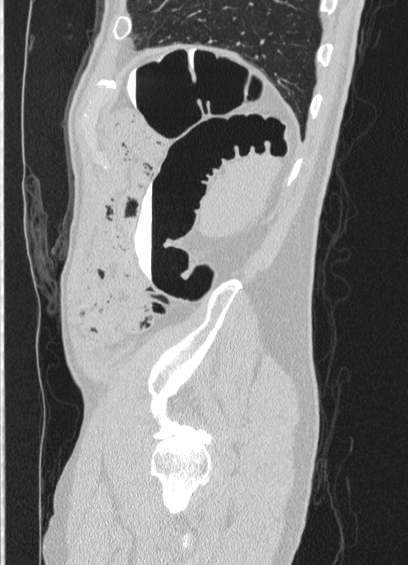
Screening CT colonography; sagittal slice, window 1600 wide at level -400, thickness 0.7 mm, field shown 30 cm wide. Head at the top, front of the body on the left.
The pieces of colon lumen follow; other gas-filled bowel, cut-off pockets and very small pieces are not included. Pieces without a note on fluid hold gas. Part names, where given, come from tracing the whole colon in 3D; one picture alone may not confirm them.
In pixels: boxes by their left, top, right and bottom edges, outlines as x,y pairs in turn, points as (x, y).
Position: prone (face down), as the fluid layers on the anterior side.
The plane lies 11 cm left of the midline. The open lumen of the colon shows in 3 places.
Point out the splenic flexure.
Outline (180,50,186,53,193,84,197,81,196,51,228,59,247,73,239,105,224,113,212,113,211,102,206,99,205,112,198,97,195,101,200,118,178,135,167,137,133,105,127,86,134,69,159,64,168,54), 4.4 cm wide, 5% of it is fluid, tagged (1000 HU), up to 7 mm deep, fluid at (l=127, t=70, r=136, b=105); (l=247, t=77, r=261, b=99), 0.8 cm wide.
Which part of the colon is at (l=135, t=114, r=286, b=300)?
Descending colon, 3.8 cm wide, about 10% fluid, tagged bright, near 1140 HU, up to 13 mm deep, fluid at (l=135, t=185, r=152, b=280).